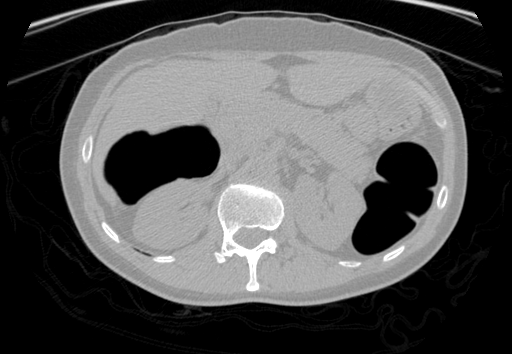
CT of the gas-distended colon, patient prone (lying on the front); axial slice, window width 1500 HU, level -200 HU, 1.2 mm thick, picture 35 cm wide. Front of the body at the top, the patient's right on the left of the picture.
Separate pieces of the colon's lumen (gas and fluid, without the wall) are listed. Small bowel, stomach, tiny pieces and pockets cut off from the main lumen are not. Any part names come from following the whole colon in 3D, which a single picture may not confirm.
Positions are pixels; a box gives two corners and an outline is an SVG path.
Level: about 10 cm above the top of the iliac crests. 2 separate pieces of colon lumen.
Hepatic flexure, on the patient's right, at x1=105 y1=126 x2=219 y2=203: 4.0 cm wide, filled with gas. Splenic flexure, on the patient's left, at outline M399 143L416 144L430 156L436 170L435 183L426 188L432 193L430 204L419 215L405 211L414 226L403 236L380 251L362 253L354 246L352 236L368 209L364 191L375 182H388L377 171V164L385 151Z: 3.4 cm wide, gas only.